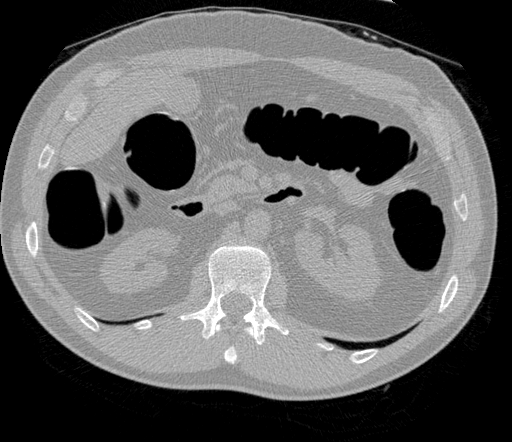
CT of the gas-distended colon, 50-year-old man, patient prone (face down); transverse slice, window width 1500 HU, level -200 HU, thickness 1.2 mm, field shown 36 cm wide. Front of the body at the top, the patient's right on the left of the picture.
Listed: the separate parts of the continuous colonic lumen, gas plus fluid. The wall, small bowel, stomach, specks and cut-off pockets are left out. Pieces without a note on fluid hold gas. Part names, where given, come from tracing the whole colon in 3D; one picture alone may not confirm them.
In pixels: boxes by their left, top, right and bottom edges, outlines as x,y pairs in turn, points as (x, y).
The slice lies about 10 cm above the iliac crests. The open lumen of the colon shows in 5 places.
Ascending colon near the right colic (hepatic) flexure, on the patient's right, at (l=47, t=167, r=104, b=248): 3.7 cm wide. Ascending colon near the right colic (hepatic) flexure, on the patient's right, at (l=108, t=196, r=122, b=233): 1.1 cm wide. Transverse colon, on the patient's right, at (l=124, t=114, r=195, b=189): 4.5 cm wide. Transverse colon, on the patient's left, at outline (270,104,282,108,283,118,288,111,295,117,299,109,311,108,320,112,322,119,335,114,340,119,354,116,373,121,378,133,389,127,401,129,409,137,408,157,414,144,415,156,386,179,368,184,357,177,358,165,350,171,343,167,327,169,317,161,313,165,306,163,297,154,294,159,268,154,245,134,245,126,253,109,262,110): 3.5 cm wide. Descending colon, on the patient's left, at (l=388, t=190, r=444, b=270): 3.5 cm wide.
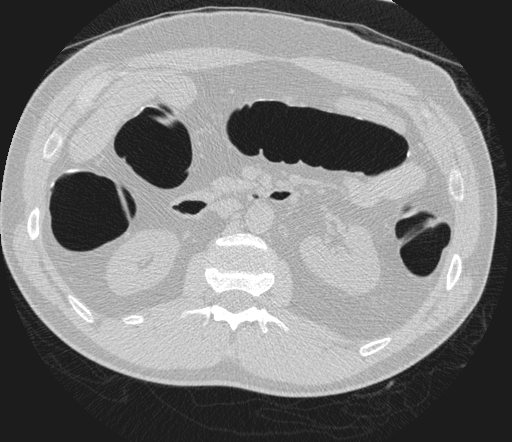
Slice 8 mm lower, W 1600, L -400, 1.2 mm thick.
Colon lumen: 6 pieces.
Ascending colon near the right colic (hepatic) flexure, on the patient's right, at (l=50, t=170, r=127, b=250): 4.9 cm wide. Transverse colon, on the patient's right, at (l=114, t=108, r=191, b=187): 4.0 cm wide. Ascending colon, on the patient's right, at (l=123, t=189, r=135, b=214): 0.5 cm wide. Transverse colon, on the patient's left, at (l=227, t=101, r=407, b=174): 3.8 cm wide. Descending colon, on the patient's left, at outline (420,213,425,213,432,216,427,216,424,220,419,222,417,224,417,229,416,226,413,226,402,236,398,237,396,234,397,223,403,219,413,217): 0.9 cm wide. Descending colon, on the patient's left, at outline (441,224,446,224,449,228,449,239,441,249,434,268,425,275,412,272,403,261,401,248,420,233,430,228,432,230): 2.5 cm wide.
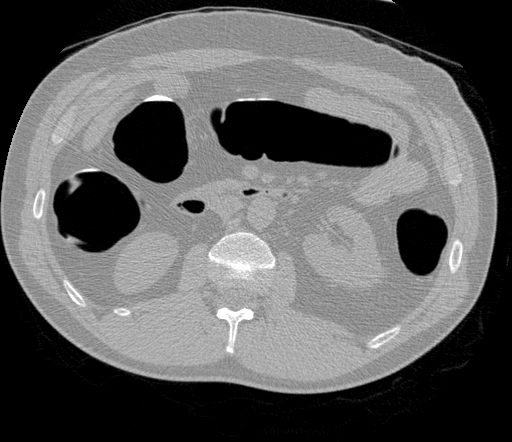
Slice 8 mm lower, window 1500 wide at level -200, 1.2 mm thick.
The open lumen of the colon shows in 4 places.
Ascending colon, on the patient's right, at (l=54, t=168, r=139, b=251): 4.6 cm wide. Transverse colon, on the patient's right, at (l=113, t=95, r=187, b=182): 4.7 cm wide, a little fluid, contrast-tagged, about 1100 HU, up to 5 mm deep, fluid at (l=145, t=95, r=172, b=101). Transverse colon, on the patient's left, at (l=211, t=95, r=390, b=166): 4.0 cm wide, under 5% fluid, contrast-tagged, about 240 HU, up to 5 mm deep, fluid at (l=245, t=95, r=271, b=101). Descending colon, on the patient's left, at (l=397, t=210, r=446, b=274): 3.2 cm wide.